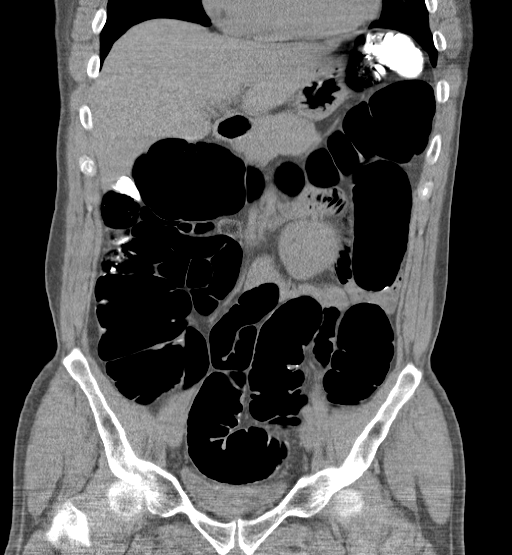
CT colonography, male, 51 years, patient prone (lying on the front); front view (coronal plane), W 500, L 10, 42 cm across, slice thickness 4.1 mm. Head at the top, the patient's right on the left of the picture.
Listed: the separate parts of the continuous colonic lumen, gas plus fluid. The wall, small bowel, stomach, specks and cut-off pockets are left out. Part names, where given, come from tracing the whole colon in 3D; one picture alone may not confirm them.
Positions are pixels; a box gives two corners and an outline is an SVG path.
14 separate pieces of colon lumen.
Cecum near the ascending colon, on the patient's right, at outline M120 252L145 262L152 276L169 283V294L185 293L190 307L184 314L168 318L172 324L184 323L174 337L103 359L99 345L109 328L101 324L97 310L118 298L98 299L97 282L107 275L130 277L139 273L136 269L107 271L106 257Z: 4.7 cm wide, gas, with bright residue at its wall. Right colic (hepatic) flexure running into the ascending colon, on the patient's right, at x1=104 y1=178 x2=138 y2=226: 2.4 cm wide, 25% of it is fluid, contrast-tagged, about 1380 HU, fluid at x1=112 y1=178 x2=138 y2=197. Cecum, on the patient's right, at outline M168 347H178L182 353L178 380L145 402L138 400L144 393L130 397L122 392L116 383L120 379L111 376L107 370L109 362L146 352L161 351Z: 3.5 cm wide, gas-filled, no fluid. Transverse colon running into the right colic (hepatic) flexure, on the patient's right, at x1=134 y1=139 x2=244 y2=219: 5.2 cm wide, filled with gas. Sigmoid colon, near the midline, at outline M214 373H220L239 393L237 401L241 407L231 414L236 423L217 422L227 432L210 435L207 442L221 440L219 448L224 452L228 438L237 431L248 434L250 428L262 430L266 435L265 449L268 451L275 441L278 458L265 476L238 483L220 480L201 471L190 455V413L206 379Z: 3.5 cm wide, gas, with bright residue at its wall. Transverse colon, near the midline, at x1=247 y1=170 x2=260 y2=198: 1.1 cm wide, no fluid. Sigmoid colon, on the patient's left, at outline M302 298H309L319 306L320 319L311 336L299 346L301 359L286 362L284 366L291 373L301 372L299 385L286 392L290 396L298 391L297 396L304 400L294 414L276 413L257 418L250 410L254 400L251 396L263 393L251 388L250 374L261 329L281 306Z: 3.4 cm wide, filled with gas. Transverse colon, on the patient's left, at x1=279 y1=166 x2=301 y2=192: 1.9 cm wide, filled with gas. Transverse colon, on the patient's left, at x1=307 y1=151 x2=337 y2=185: 2.1 cm wide, gas only. Junction of the sigmoid and descending colon, on the patient's left, at x1=324 y1=304 x2=392 y2=403: 4.1 cm wide, gas-filled, no fluid. Transverse colon, on the patient's left, at x1=329 y1=134 x2=357 y2=171: 1.8 cm wide, gas only. Transverse colon, on the patient's left, at x1=344 y1=81 x2=433 y2=161: 4.7 cm wide, filled with gas. Splenic flexure, on the patient's left, at x1=349 y1=32 x2=422 y2=86: 2.9 cm wide, fluid-filled, almost no gas, tagged (920 HU). Descending colon, on the patient's left, at x1=354 y1=162 x2=409 y2=289: 4.5 cm wide, gas-filled, no fluid.